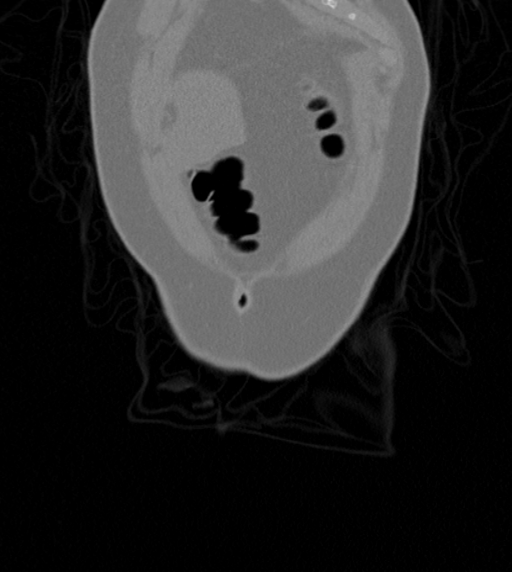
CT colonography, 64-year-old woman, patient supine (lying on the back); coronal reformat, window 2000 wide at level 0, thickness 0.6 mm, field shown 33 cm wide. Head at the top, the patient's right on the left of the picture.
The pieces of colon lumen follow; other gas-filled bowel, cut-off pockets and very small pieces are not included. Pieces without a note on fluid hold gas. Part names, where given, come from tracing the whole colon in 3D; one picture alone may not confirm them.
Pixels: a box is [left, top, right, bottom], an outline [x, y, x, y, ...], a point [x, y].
The open lumen of the colon shows in 4 places.
1. Loop of colon, on the patient's right: outline [228, 158, 234, 158, 241, 164, 238, 188, 250, 195, 250, 205, 245, 211, 257, 218, 257, 230, 242, 234, 236, 241, 217, 226, 220, 217, 215, 215, 214, 200, 210, 199, 215, 191, 212, 189, 204, 200, 199, 200, 192, 188, 192, 182, 198, 173, 211, 173, 219, 161]; 2.2 cm wide.
2. Loop of colon, near the midline: [237, 242, 255, 249]; 0.5 cm wide.
3. Loop of colon, on the patient's left: [318, 112, 334, 128]; 0.8 cm wide.
4. Loop of colon, on the patient's left: [322, 136, 342, 156]; 1.3 cm wide.